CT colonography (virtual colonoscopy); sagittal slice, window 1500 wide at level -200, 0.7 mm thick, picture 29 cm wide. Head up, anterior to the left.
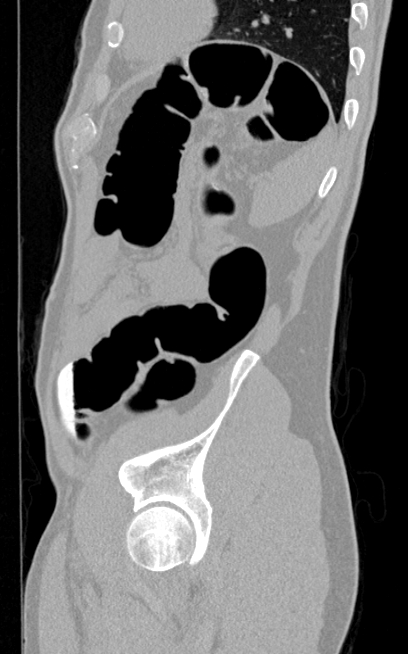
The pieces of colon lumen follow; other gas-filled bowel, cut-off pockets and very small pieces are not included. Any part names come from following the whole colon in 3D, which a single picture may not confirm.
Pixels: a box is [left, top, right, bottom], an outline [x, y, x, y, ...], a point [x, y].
Patient prone (face down): fluid settles along the front wall.
The plane lies 8 cm left of the midline. 8 separate pieces of colon lumen.
1. Loop of colon: outline [243, 247, 260, 256, 265, 287, 257, 320, 242, 338, 212, 360, 201, 362, 192, 355, 164, 349, 156, 336, 153, 341, 157, 353, 145, 362, 135, 362, 133, 380, 115, 402, 99, 411, 79, 407, 74, 409, 75, 415, 60, 414, 60, 372, 79, 359, 91, 363, 93, 348, 109, 338, 115, 326, 126, 318, 141, 317, 153, 308, 181, 305, 191, 309, 197, 304, 209, 304, 224, 322, 224, 314, 230, 314, 211, 298, 211, 270, 218, 259]; 3.9 cm wide; about 5% fluid, contrast-tagged, about 570 HU, up to 14 mm deep, fluid at [57, 363, 76, 415].
2. Loop of colon: [62, 423, 86, 438]; 0.9 cm wide; about 60% fluid, contrast-tagged, about 420 HU, up to 11 mm deep, fluid at [62, 423, 77, 438].
3. Loop of colon: outline [168, 65, 183, 69, 186, 74, 178, 76, 192, 85, 200, 108, 195, 116, 189, 117, 167, 103, 163, 105, 170, 113, 186, 119, 189, 132, 181, 143, 183, 148, 178, 149, 170, 223, 155, 244, 145, 246, 125, 239, 119, 228, 99, 233, 95, 215, 101, 199, 114, 204, 118, 201, 115, 193, 105, 195, 103, 191, 105, 177, 113, 174, 107, 171, 107, 164, 113, 155, 121, 155, 117, 149, 119, 135, 137, 100, 157, 87]; 4.5 cm wide; no fluid.
4. Loop of colon: [189, 43, 271, 106]; 3.8 cm wide; filled with gas.
5. Loop of colon: [205, 148, 218, 163]; 0.8 cm wide; no fluid.
6. Loop of colon: [206, 191, 233, 213]; 1.4 cm wide; gas-filled, no fluid.
7. Loop of colon: outline [255, 117, 259, 117, 261, 119, 271, 133, 271, 138, 262, 139, 257, 134, 255, 135, 249, 131, 248, 124]; 1.1 cm wide; filled with gas.
8. Loop of colon: [266, 61, 328, 140]; 3.6 cm wide; no fluid.